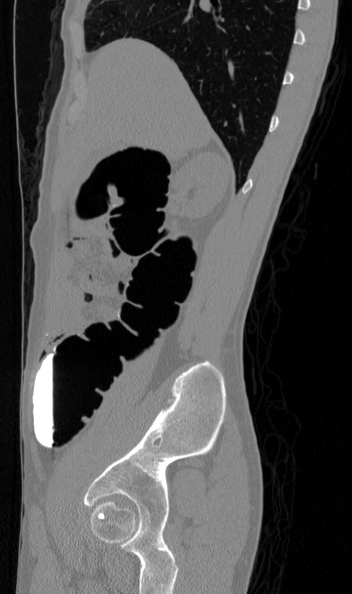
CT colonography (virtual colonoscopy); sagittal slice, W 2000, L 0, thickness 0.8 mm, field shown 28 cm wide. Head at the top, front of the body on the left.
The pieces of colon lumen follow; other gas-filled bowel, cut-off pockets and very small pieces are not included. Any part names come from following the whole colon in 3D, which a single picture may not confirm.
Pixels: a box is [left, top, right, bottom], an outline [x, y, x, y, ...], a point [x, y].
Position: prone (lying on the front), as the fluid layers on the front side.
The plane lies 6 cm right of the midline. Colon lumen: 2 pieces.
Ascending colon near the cecum at outline [180, 238, 190, 241, 195, 261, 185, 298, 173, 302, 178, 306, 175, 320, 166, 328, 159, 327, 151, 344, 134, 357, 127, 359, 120, 354, 120, 372, 112, 376, 108, 388, 93, 389, 101, 400, 89, 417, 80, 417, 83, 426, 58, 446, 45, 446, 35, 435, 33, 420, 33, 389, 45, 358, 69, 337, 88, 342, 85, 331, 94, 324, 101, 323, 110, 331, 110, 323, 116, 321, 137, 337, 139, 333, 121, 318, 124, 303, 143, 307, 127, 298, 132, 272, 147, 254, 159, 257, 161, 253, 155, 250, 162, 243]: 4.7 cm wide, about 15% fluid, tagged bright, near 1390 HU, up to 19 mm deep, fluid at [33, 347, 56, 447]. Hepatic flexure running into the ascending colon at outline [129, 147, 158, 152, 169, 165, 166, 202, 155, 208, 163, 212, 162, 223, 156, 230, 158, 234, 164, 230, 164, 235, 136, 255, 124, 251, 113, 233, 115, 228, 110, 219, 122, 214, 111, 212, 125, 203, 114, 183, 106, 184, 108, 199, 104, 212, 85, 218, 78, 214, 76, 206, 81, 187, 96, 166]: 4.1 cm wide, no fluid.